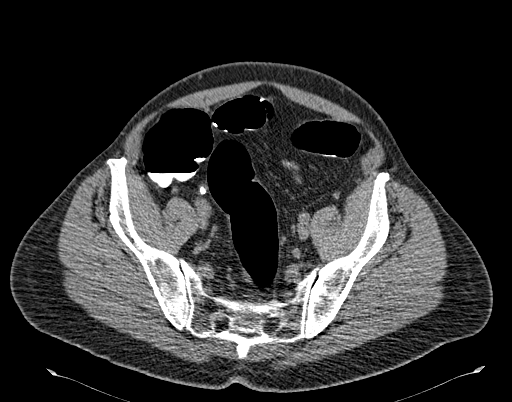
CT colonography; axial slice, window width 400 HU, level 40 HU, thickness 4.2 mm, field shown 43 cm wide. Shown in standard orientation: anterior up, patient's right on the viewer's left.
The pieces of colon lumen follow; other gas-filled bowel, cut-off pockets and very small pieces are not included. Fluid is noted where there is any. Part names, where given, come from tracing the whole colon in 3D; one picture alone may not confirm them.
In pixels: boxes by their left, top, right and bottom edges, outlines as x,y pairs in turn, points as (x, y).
Patient supine (face up): fluid settles along the posterior wall.
The slice lies about 8 cm below the iliac crests. The open lumen of the colon shows in 4 places.
1. Cecum, on the patient's right: (l=144, t=109, r=212, b=186); 4.2 cm wide; fluid fills about 10%, contrast-tagged, about 1020 HU, up to 13 mm deep, fluid at (l=149, t=171, r=193, b=186).
2. Sigmoid colon near the rectum, near the midline: outline (229,143,245,152,252,171,249,181,262,188,275,212,275,266,271,277,263,283,246,268,235,245,232,216,210,189,210,161,222,145); 3.6 cm wide.
3. Sigmoid colon, near the midline: (l=213, t=96, r=269, b=131); 2.4 cm wide; gas, with bright residue at its wall.
4. Sigmoid colon, on the patient's left: (l=295, t=122, r=357, b=156); 2.6 cm wide.